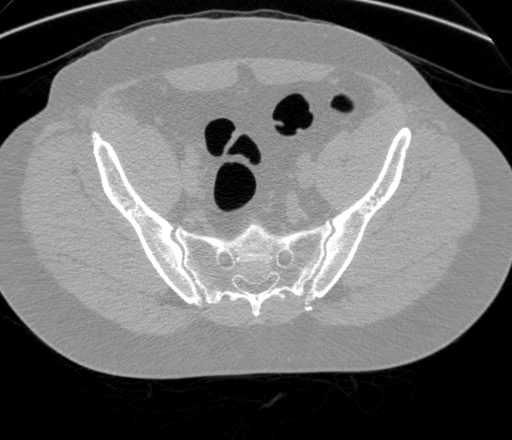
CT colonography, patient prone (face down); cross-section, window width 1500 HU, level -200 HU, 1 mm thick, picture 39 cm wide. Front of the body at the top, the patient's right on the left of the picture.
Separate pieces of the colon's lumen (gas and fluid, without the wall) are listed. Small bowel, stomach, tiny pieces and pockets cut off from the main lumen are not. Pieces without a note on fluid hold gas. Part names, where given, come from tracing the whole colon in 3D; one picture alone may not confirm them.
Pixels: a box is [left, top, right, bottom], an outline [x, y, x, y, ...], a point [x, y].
Level: about 8 cm below the iliac crests. The open lumen of the colon shows in 5 places.
1. Loop of colon, on the patient's right: [206, 119, 233, 154]; 1.8 cm wide.
2. Loop of colon, near the midline: [215, 163, 254, 209]; 2.8 cm wide.
3. Loop of colon, near the midline: outline [242, 136, 245, 136, 254, 144, 259, 158, 257, 159, 257, 162, 255, 163, 251, 161, 251, 159, 244, 153, 238, 151, 235, 153, 229, 152, 230, 149]; 1.2 cm wide.
4. Loop of colon, on the patient's left: [274, 95, 311, 134]; 2.2 cm wide.
5. Loop of colon, on the patient's left: [332, 96, 351, 110]; 0.9 cm wide.